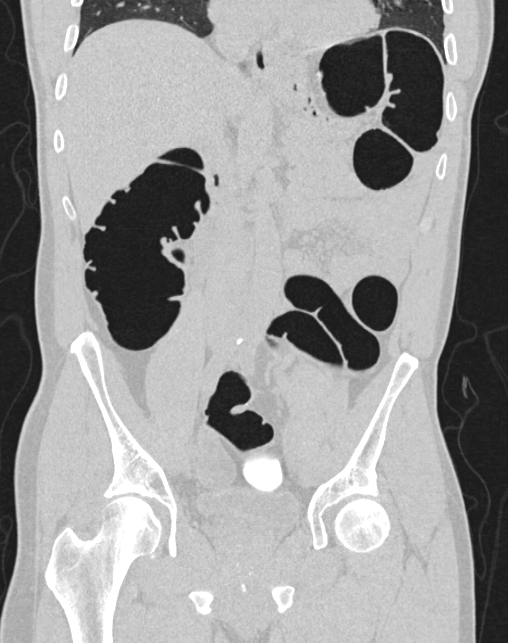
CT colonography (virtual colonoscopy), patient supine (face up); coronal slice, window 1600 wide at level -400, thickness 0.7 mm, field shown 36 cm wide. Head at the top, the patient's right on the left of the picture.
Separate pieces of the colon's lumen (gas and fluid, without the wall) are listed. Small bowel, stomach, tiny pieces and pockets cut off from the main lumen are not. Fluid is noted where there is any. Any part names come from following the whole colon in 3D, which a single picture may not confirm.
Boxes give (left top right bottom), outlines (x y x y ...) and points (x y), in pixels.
The open lumen of the colon shows in 7 places.
1. Stretch from the hepatic flexure to the cecum, on the patient's right: outline (181 148 201 160 202 167 186 166 204 179 208 206 203 212 201 200 194 201 198 220 188 237 173 224 176 238 159 238 160 253 183 274 182 293 166 298 178 302 178 311 154 343 134 350 114 339 99 292 86 284 86 270 97 269 84 256 86 234 106 229 95 222 103 208 116 203 116 191 128 192 147 167 184 166 160 157); 5.2 cm wide.
2. Sigmoid colon, near the midline: outline (231 371 237 373 243 381 249 397 245 402 233 405 228 412 232 415 254 412 261 418 262 426 267 423 272 429 269 441 244 450 211 426 206 413 220 378); 2.4 cm wide.
3. Sigmoid colon, near the midline: (244 456 281 491); 2.0 cm wide; filled with fluid, tagged (650 HU).
4. Left colic (splenic) flexure running into the transverse colon, on the patient's left: (320 36 383 115); 4.2 cm wide.
5. Descending colon, on the patient's left: (353 277 396 330); 3.1 cm wide.
6. Descending colon, on the patient's left: (354 129 412 189); 3.7 cm wide.
7. Descending colon running into the left colic (splenic) flexure, on the patient's left: (382 31 442 150); 3.4 cm wide.